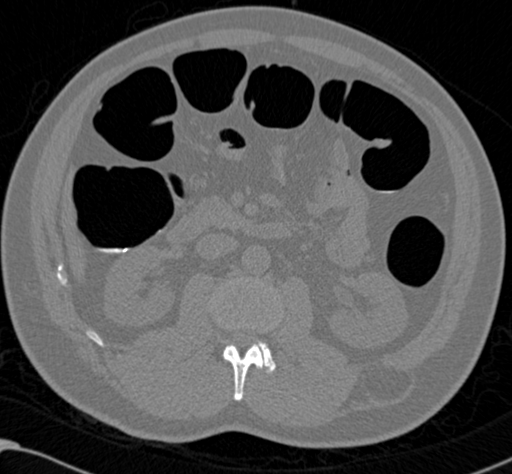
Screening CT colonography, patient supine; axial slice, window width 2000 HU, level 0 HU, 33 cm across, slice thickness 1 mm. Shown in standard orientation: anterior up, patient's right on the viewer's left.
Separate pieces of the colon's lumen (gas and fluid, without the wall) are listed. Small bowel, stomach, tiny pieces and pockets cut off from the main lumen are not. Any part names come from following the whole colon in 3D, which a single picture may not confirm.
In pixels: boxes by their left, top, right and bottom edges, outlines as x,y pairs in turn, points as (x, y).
Level: about 9 cm above the iliac crests. Colon lumen: 7 pieces.
Ascending colon near the hepatic flexure, on the patient's right, at (l=73, t=165, r=173, b=252): 5.2 cm wide, under 5% fluid, tagged (530 HU), up to 5 mm deep, fluid at (l=97, t=246, r=130, b=252). Transverse colon running into the hepatic flexure, on the patient's right, at (l=93, t=67, r=176, b=160): 3.4 cm wide, gas only. Hepatic flexure, on the patient's right, at (l=170, t=175, r=182, b=196): 0.5 cm wide, gas-filled, no fluid. Transverse colon, near the midline, at (l=173, t=49, r=245, b=111): 3.6 cm wide, filled with gas. Transverse colon, near the midline, at (l=244, t=65, r=313, b=127): 3.8 cm wide, gas only. Transverse colon, on the patient's left, at outline (332,80,345,83,344,102,353,83,360,81,399,100,425,127,426,162,394,192,376,191,362,174,365,152,386,148,392,139,363,137,344,123,341,110,337,121,325,114,320,93): 3.2 cm wide, a little fluid, tagged (210 HU), up to 3 mm deep, fluid at (l=378, t=190, r=394, b=194). Descending colon, on the patient's left, at (l=387, t=217, r=443, b=286): 3.5 cm wide, gas only.